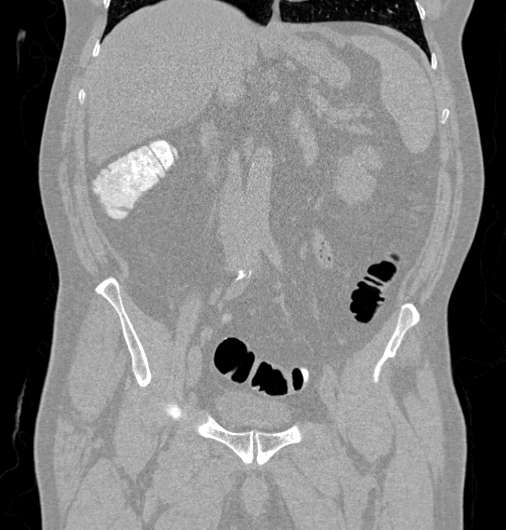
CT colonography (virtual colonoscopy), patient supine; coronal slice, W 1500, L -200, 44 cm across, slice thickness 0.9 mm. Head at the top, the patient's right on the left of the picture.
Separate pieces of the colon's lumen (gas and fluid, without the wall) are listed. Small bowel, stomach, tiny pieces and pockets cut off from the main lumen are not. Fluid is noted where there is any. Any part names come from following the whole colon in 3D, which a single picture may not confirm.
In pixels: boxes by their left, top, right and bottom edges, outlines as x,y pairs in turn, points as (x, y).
The open lumen of the colon shows in 6 places.
1. Right colic (hepatic) flexure, on the patient's right: outline (153,142,165,142,175,148,177,155,172,165,147,189,137,190,135,193,138,195,131,193,126,196,130,200,127,213,120,212,119,216,107,213,99,194,94,191,93,182,110,172,110,164); 3.2 cm wide; fluid-filled, almost no gas, tagged (400 HU).
2. Sigmoid colon, near the midline: (l=214, t=338, r=253, b=382); 2.4 cm wide.
3. Sigmoid colon, near the midline: (l=252, t=362, r=286, b=394); 2.0 cm wide.
4. Sigmoid colon, on the patient's left: (l=293, t=369, r=302, b=389); 0.8 cm wide; gas-filled; some tagged residue lies along the wall.
5. Sigmoid-descending junction, on the patient's left: outline (361,281,368,286,377,289,379,291,378,296,383,298,383,300,377,300,375,302,377,305,375,306,371,317,367,321,361,321,355,318,358,314,351,310,351,304,353,301,352,294,354,291,360,288,358,283); 2.0 cm wide.
6. Sigmoid-descending junction, on the patient's left: (l=368, t=262, r=395, b=280); 1.5 cm wide.